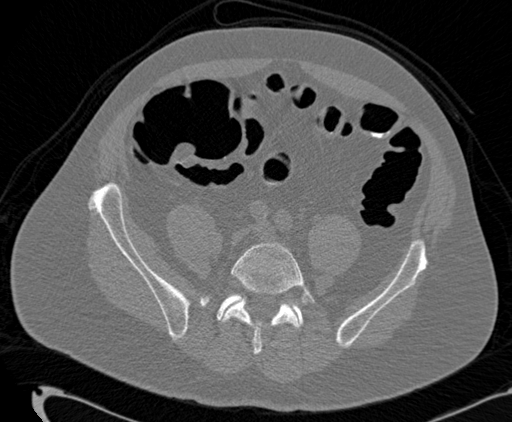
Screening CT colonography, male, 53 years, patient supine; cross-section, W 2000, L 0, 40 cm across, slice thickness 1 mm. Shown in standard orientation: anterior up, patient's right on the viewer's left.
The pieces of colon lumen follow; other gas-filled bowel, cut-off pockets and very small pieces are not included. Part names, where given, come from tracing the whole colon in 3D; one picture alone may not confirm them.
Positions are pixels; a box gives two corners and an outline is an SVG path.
Level: about 3 cm below the top of the iliac crests. Colon lumen: 6 pieces.
Ascending colon near the cecum, on the patient's right, at x1=134 y1=80 x2=241 y2=163: 4.0 cm wide, no fluid. Sigmoid colon, near the midline, at x1=264 y1=159 x2=287 y2=180: 1.5 cm wide, filled with gas. Sigmoid colon, on the patient's left, at x1=324 y1=107 x2=340 y2=130: 1.0 cm wide, gas-filled, no fluid. Sigmoid colon, on the patient's left, at x1=342 y1=123 x2=351 y2=135: 0.6 cm wide, filled with gas. Sigmoid colon, on the patient's left, at x1=361 y1=104 x2=397 y2=137: 2.3 cm wide, fluid fills about 10%, tagged bright, near 660 HU, up to 6 mm deep, fluid at x1=367 y1=130 x2=388 y2=137. Junction of the sigmoid and descending colon, on the patient's left, at outline M407 127L419 140L416 150L421 158L414 181L399 202H391L386 206L385 210L393 217L390 225L366 223L361 214L365 209L362 201L366 197L362 189L374 171L386 161V152L401 153L406 150L402 145H392L390 140Z: 2.9 cm wide, filled with gas.